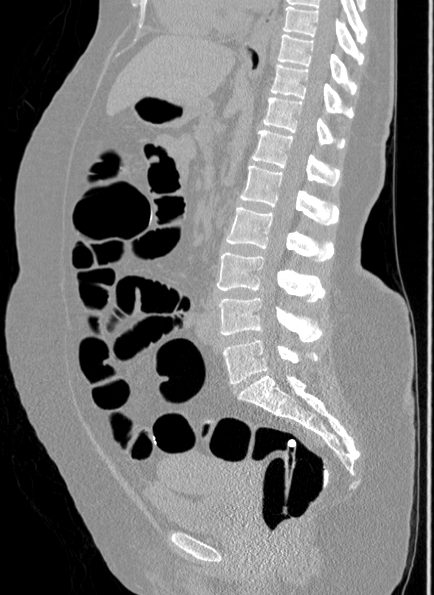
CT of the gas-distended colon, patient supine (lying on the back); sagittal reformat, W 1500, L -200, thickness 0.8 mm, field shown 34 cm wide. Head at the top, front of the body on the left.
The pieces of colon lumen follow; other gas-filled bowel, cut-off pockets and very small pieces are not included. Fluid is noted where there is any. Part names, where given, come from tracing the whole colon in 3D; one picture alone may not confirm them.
In pixels: boxes by their left, top, right and bottom edges, outlines as x,y pairs in turn, points as (x, y).
The plane lies in the midline. 7 separate pieces of colon lumen.
Transverse colon at (l=73, t=182, r=149, b=239): 4.2 cm wide. Transverse colon at (l=90, t=154, r=119, b=179): 1.4 cm wide. Sigmoid colon at (l=153, t=414, r=194, b=452): 2.8 cm wide. Sigmoid colon at (l=157, t=339, r=204, b=401): 3.2 cm wide. Rectosigmoid region at (l=210, t=418, r=250, b=460): 2.8 cm wide. Rectum near the sigmoid colon at outline (260,428,273,429,283,433,291,434,303,445,303,447,307,451,324,461,321,463,321,466,327,470,327,483,325,486,321,487,318,494,307,503,305,510,298,516,294,516,288,513,288,507,286,505,290,493,294,469,298,460,296,459,297,441,295,438,289,438,285,442,285,449,273,450,262,458,255,459,252,456,256,441,256,432): 2.7 cm wide, about 5% fluid, tagged bright, near 560 HU, up to 5 mm deep, fluid at (l=322, t=467, r=328, b=486). Rectum at outline (278,458,282,460,284,469,284,505,281,507,280,513,285,517,286,515,289,517,283,518,271,528,264,518,263,499,265,496,263,490,267,468,272,461): 1.5 cm wide.